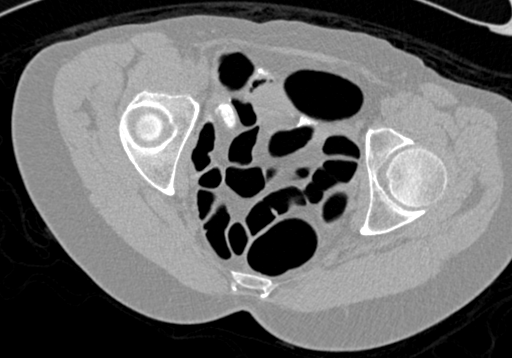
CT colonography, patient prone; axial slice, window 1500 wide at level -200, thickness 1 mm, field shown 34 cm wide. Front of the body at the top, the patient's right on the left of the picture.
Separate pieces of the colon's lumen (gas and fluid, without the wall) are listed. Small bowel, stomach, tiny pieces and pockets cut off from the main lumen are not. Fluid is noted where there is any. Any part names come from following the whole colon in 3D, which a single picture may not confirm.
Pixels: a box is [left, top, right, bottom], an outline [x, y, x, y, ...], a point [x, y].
Level: about 13 cm below the iliac crests. Colon lumen: 4 pieces.
1. Cecum, near the midline: [219, 53, 252, 88]; 2.0 cm wide.
2. Rectum, near the midline: [248, 219, 316, 275]; 3.0 cm wide.
3. Transverse colon, on the patient's left: [285, 71, 362, 119]; 3.0 cm wide.
4. Sigmoid colon, on the patient's left: [324, 195, 345, 220]; 1.1 cm wide.